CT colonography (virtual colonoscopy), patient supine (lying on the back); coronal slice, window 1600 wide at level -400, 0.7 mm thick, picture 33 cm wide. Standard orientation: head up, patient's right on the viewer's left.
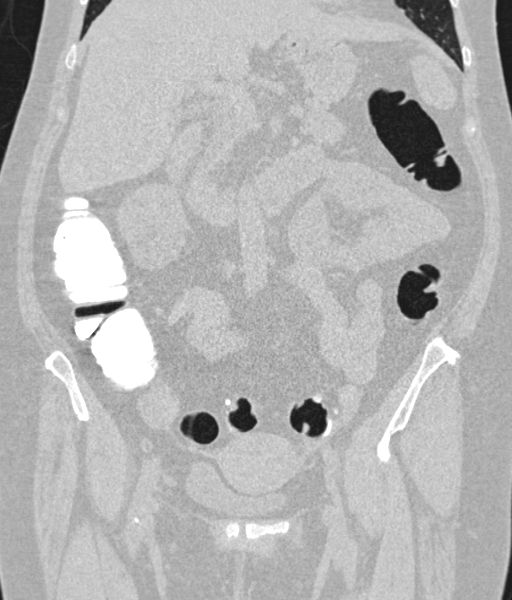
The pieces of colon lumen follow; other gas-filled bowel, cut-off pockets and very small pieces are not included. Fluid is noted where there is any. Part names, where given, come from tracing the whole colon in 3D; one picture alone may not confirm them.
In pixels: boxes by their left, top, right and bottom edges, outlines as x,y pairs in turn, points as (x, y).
8 separate pieces of colon lumen.
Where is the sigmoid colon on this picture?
On the patient's right, (l=182, t=413, r=217, b=443), 1.7 cm wide; near the midline, outline (240,399,244,399,248,402,249,414,255,420,255,424,245,431,233,425,230,420,230,413,235,412,239,408,238,401), 1.2 cm wide; on the patient's left, outline (309,399,315,404,320,404,321,408,325,410,325,426,320,433,313,436,309,435,308,433,311,427,308,422,303,421,301,423,300,431,298,431,291,422,292,411,294,409,297,410,305,403,306,400), 1.3 cm wide, gas-filled; some tagged residue lies along the wall.
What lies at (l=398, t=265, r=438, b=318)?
Descending colon near the sigmoid colon, 1.9 cm wide.
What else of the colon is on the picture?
Ascending colon, on the patient's right, (l=54, t=198, r=126, b=316), 3.8 cm wide, filled with fluid, contrast-tagged, about 940 HU.
Ascending colon near the cecum, on the patient's right, (l=78, t=318, r=101, b=334), 0.8 cm wide, fluid-filled, almost no gas, contrast-tagged, about 2730 HU.
Cecum, on the patient's right, (l=93, t=310, r=156, b=389), 3.5 cm wide, filled with fluid, tagged bright, near 1600 HU.
Descending colon running into the left colic (splenic) flexure, on the patient's left, outline (380,90,402,92,404,96,398,106,414,101,433,121,443,145,437,148,432,160,436,167,443,167,447,156,451,157,459,173,456,186,433,188,426,177,417,179,414,171,408,171,415,162,405,166,398,162,378,135,370,113,369,99), 3.4 cm wide.